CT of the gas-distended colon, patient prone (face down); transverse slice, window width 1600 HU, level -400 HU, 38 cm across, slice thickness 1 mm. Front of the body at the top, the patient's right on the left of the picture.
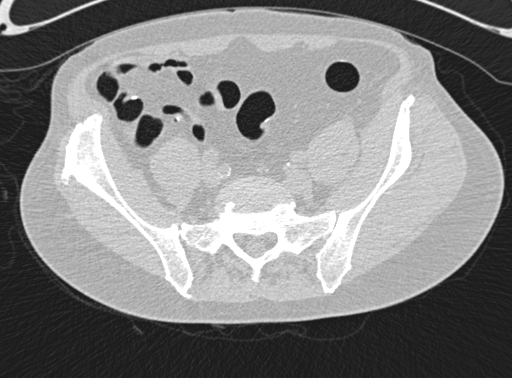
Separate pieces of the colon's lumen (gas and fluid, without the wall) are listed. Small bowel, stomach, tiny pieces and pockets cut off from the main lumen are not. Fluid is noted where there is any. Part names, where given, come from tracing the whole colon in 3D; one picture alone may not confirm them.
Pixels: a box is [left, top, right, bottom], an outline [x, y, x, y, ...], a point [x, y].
The slice lies about 5 cm below the top of the iliac crests. 5 separate pieces of colon lumen.
1. Loop of colon, on the patient's right: [136, 116, 161, 145]; 1.5 cm wide.
2. Loop of colon, on the patient's right: [201, 93, 212, 104]; 0.7 cm wide.
3. Loop of colon, near the midline: [218, 81, 239, 107]; 1.3 cm wide.
4. Loop of colon, near the midline: [237, 92, 274, 138]; 2.0 cm wide.
5. Loop of colon, on the patient's left: [326, 62, 358, 91]; 2.0 cm wide.